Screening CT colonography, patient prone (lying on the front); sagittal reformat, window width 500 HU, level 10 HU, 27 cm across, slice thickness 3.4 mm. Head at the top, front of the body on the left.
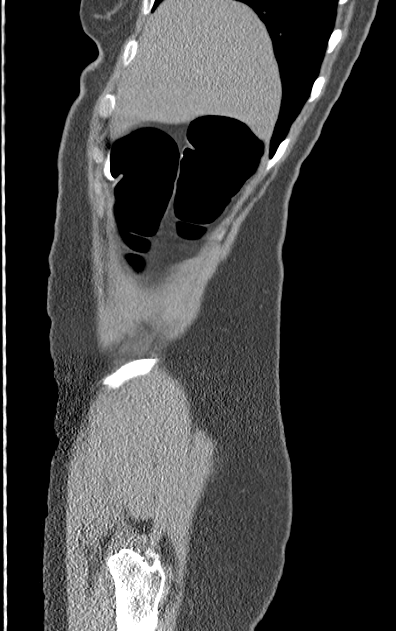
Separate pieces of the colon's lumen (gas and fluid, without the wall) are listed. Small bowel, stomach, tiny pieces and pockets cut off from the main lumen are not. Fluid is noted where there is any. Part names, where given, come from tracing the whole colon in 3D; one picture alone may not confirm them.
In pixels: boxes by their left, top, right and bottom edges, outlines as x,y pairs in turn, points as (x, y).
The plane lies 10 cm right of the midline. 4 separate pieces of colon lumen.
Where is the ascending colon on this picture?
Hepatic flexure running into the ascending colon, (l=175, t=117, r=261, b=223), 4.1 cm wide; (l=179, t=224, r=201, b=237), 0.8 cm wide.
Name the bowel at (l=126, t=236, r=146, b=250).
Transverse colon, 0.7 cm wide.
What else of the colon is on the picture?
Transverse colon, (l=105, t=131, r=177, b=235), 3.9 cm wide, under 5% fluid, tagged (730 HU), up to 6 mm deep, fluid at (l=105, t=154, r=113, b=177).